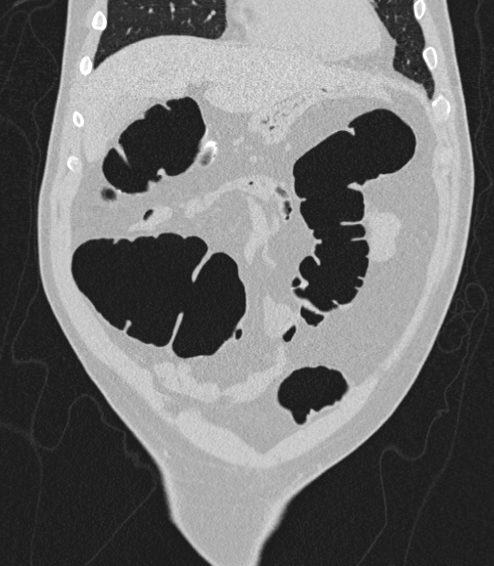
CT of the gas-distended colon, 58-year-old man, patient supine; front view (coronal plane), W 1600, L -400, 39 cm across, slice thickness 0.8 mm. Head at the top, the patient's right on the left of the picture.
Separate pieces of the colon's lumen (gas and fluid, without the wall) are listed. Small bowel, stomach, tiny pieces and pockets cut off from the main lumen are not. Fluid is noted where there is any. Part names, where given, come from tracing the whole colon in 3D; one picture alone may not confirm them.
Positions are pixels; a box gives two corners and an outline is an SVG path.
Colon lumen: 4 pieces.
1. Cecum near the ascending colon, on the patient's right: x1=72 y1=233 x2=245 y2=357; 6.5 cm wide.
2. Hepatic flexure running into the ascending colon, on the patient's right: outline M185 97L196 103L204 125L192 162L172 175L160 167L155 175L160 177L148 179L144 190L128 192L112 184L103 171L109 151L113 148L129 165L119 142L121 134L134 122L143 120L151 107L159 104L170 111L168 101Z; 4.5 cm wide.
3. Sigmoid colon, on the patient's left: outline M318 366L338 372L346 388L332 403L325 404L317 410L310 407L304 421L298 423L292 411L279 401L280 386L293 372L305 367Z; 3.1 cm wide.
4. Splenic flexure running into the transverse colon, on the patient's left: outline M375 110L389 111L409 127L414 136L413 153L392 172L346 185L361 193L363 213L359 220L338 223L363 227V235L353 236L350 241H365L367 265L364 275L356 276L362 283L353 287L354 296L344 303L332 299L336 306L322 310L295 292L304 291L309 285L300 271L302 261L310 256L318 266L321 264L315 251L322 240L314 235V229L301 213V203L307 199L295 190L294 166L310 149L338 131L354 136L355 129L350 123Z; 4.5 cm wide.